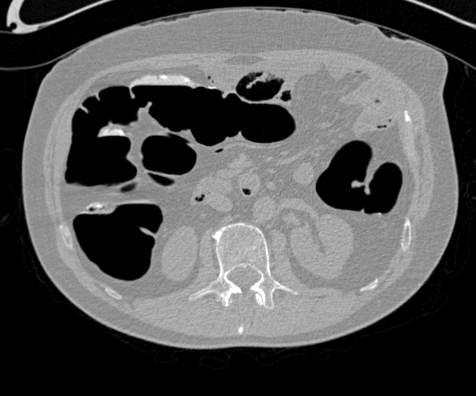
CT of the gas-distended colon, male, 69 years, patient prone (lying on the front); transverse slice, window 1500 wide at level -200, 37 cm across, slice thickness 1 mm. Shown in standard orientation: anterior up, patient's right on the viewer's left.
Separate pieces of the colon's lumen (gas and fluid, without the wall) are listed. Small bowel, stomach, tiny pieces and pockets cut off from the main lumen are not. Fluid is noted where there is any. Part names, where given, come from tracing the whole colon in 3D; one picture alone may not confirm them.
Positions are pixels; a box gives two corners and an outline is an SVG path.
The slice lies about 8 cm above the iliac crests. The open lumen of the colon shows in 5 places.
1. Colonic loop, on the patient's right: outline M157 75L186 77L205 89L213 87L223 99L234 94L247 104L279 106L292 118L294 128L286 137L269 142L248 139L238 130L208 145L197 141L190 128L172 130L162 125L150 114L153 103L148 100L137 108L136 119L125 124L110 119L96 134L101 138L104 130L116 129L124 133L129 141L124 157L134 166V176L116 183L68 182L65 175L75 112L80 109L87 114L89 110L83 103L90 97L100 101L99 93L110 87H126L134 99L131 84Z; 4.0 cm wide; fluid fills about 5%, tagged bright, near 280 HU, up to 11 mm deep, fluid at x1=131 y1=75 x2=200 y2=88 and x1=102 y1=129 x2=124 y2=136.
2. Colonic loop, on the patient's right: x1=73 y1=200 x2=161 y2=279; 4.4 cm wide; 5% of it is fluid, near 100 HU, up to 9 mm deep, fluid at x1=140 y1=200 x2=149 y2=204 and x1=84 y1=204 x2=108 y2=214.
3. Colonic loop, on the patient's right: x1=142 y1=134 x2=195 y2=174; 2.8 cm wide.
4. Colonic loop, on the patient's right: x1=150 y1=174 x2=172 y2=184; 0.5 cm wide.
5. Colonic loop, on the patient's left: outline M353 141L367 145L370 157L363 180L353 179L351 188L363 186V192L370 195L369 185L383 164H394L400 171L401 182L395 201L385 212H365L363 207L359 210L335 207L325 202L316 189L319 177L336 153Z; 2.6 cm wide.